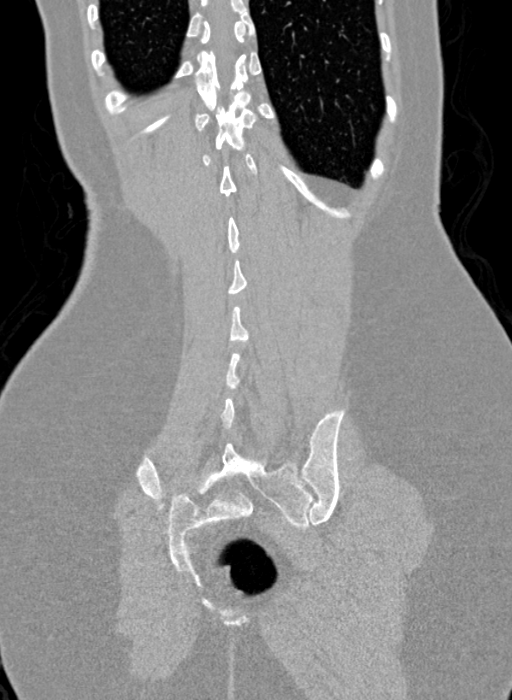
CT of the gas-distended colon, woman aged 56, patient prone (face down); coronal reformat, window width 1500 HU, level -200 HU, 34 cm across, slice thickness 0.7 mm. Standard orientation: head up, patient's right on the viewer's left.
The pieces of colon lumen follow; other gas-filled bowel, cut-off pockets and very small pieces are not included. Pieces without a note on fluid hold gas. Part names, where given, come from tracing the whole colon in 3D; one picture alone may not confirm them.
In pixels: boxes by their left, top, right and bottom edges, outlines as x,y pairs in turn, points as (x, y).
Colon lumen: one piece.
1. Rectum near the sigmoid colon, near the midline: (l=223, t=540, r=275, b=593); 2.7 cm wide.